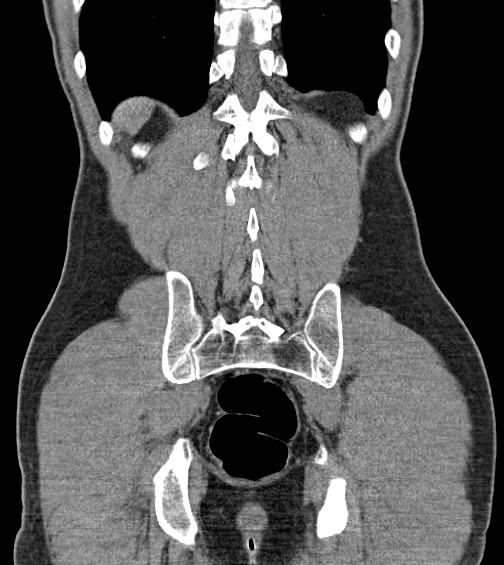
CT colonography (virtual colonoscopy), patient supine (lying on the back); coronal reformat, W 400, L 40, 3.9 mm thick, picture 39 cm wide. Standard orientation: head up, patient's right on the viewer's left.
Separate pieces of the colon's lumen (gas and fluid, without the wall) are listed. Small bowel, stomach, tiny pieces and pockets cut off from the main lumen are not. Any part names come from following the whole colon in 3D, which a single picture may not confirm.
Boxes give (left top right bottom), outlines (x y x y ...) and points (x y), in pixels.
The open lumen of the colon shows in one place.
1. Rectum near the sigmoid colon, near the midline: (211 376 295 478); 3.5 cm wide; filled with gas.